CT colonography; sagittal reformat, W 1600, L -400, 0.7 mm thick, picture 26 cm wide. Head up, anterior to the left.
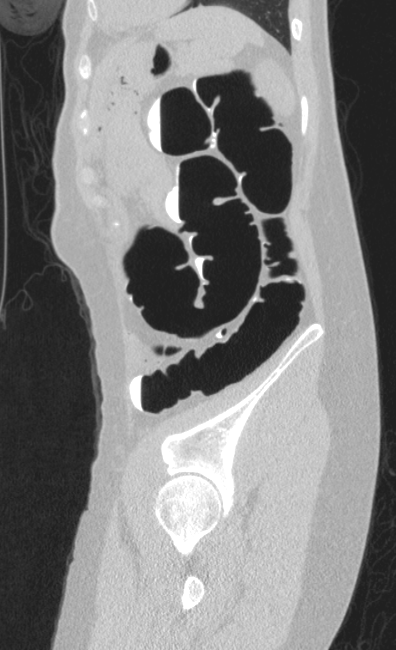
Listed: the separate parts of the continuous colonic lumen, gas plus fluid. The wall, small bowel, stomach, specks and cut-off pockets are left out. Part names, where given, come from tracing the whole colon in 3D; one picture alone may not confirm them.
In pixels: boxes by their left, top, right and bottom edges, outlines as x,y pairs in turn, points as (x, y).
Patient prone (lying on the front): fluid settles along the front wall.
The plane lies 8 cm left of the midline. Colon lumen: 5 pieces.
1. Loop of colon: outline (203,156,219,160,234,177,235,194,217,195,211,204,239,199,248,208,243,213,256,227,260,267,253,292,232,319,181,337,145,319,145,306,127,290,124,260,141,230,171,233,187,255,173,268,192,269,198,279,192,305,205,307,204,286,210,281,200,276,195,261,214,257,195,252,198,232,180,230,186,221,176,222,166,208,181,164); 3.5 cm wide; a little fluid, tagged bright, near 970 HU, up to 11 mm deep, fluid at (l=166, t=182, r=182, b=222) and (l=195, t=259, r=204, b=274).
2. Loop of colon: outline (278,283,301,285,303,298,297,323,264,361,216,392,206,394,201,389,190,389,184,398,156,412,137,410,130,390,134,378,150,377,156,371,167,376,168,367,178,365,190,351,199,359,208,348,225,344,239,331,252,306,265,301,261,287); 2.9 cm wide; fluid fills about 5%, tagged bright, near 1000 HU, up to 10 mm deep, fluid at (l=130, t=376, r=144, b=411).
3. Loop of colon: (l=147, t=87, r=210, b=155); 3.9 cm wide; fluid fills about 20%, tagged (870 HU), up to 11 mm deep, fluid at (l=147, t=97, r=162, b=150).
4. Loop of colon: outline (233,72,246,75,253,96,271,114,272,123,260,126,259,131,277,129,290,144,290,192,279,212,262,211,247,197,242,186,247,172,239,171,218,146,220,128,215,129,214,111,221,96,217,94,207,106,197,90,199,79); 3.3 cm wide; gas-filled; some tagged residue lies along the wall.
5. Loop of colon: outline (271,219,280,219,283,225,284,235,288,238,290,243,290,249,287,251,286,256,288,259,295,262,295,270,291,274,282,273,277,276,272,276,272,267,278,266,281,262,279,260,275,260,269,264,265,262,266,260,269,261,272,259,268,255,268,248,265,246,272,243,268,240,264,228,265,221); 1.3 cm wide; filled with gas.